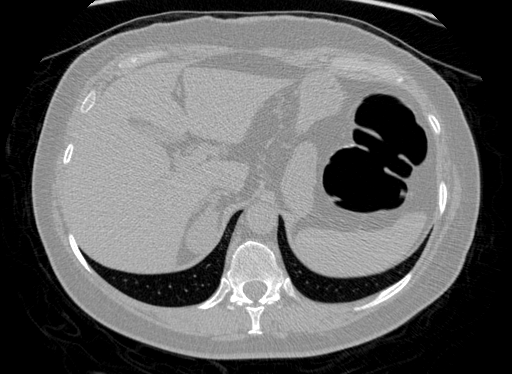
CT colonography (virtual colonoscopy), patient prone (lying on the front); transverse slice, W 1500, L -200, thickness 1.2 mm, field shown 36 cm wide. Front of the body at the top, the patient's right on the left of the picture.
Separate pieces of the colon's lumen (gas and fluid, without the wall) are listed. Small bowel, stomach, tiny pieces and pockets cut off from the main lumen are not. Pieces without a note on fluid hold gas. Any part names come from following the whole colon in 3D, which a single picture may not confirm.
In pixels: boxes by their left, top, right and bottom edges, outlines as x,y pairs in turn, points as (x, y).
The slice lies about 18 cm above the top of the iliac crests. Colon lumen: one piece.
Splenic flexure, on the patient's left, at outline (378,94,396,99,411,111,424,132,426,151,418,164,403,153,397,154,411,167,407,176,387,166,382,168,405,184,406,189,399,190,398,197,403,198,400,204,356,211,335,202,342,199,326,191,323,175,339,150,355,147,369,151,354,140,354,130,383,140,374,129,355,121,364,100): 3.8 cm wide.